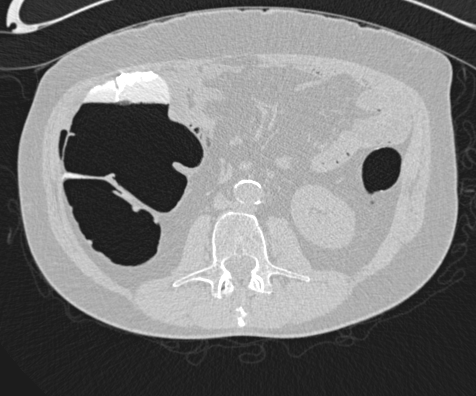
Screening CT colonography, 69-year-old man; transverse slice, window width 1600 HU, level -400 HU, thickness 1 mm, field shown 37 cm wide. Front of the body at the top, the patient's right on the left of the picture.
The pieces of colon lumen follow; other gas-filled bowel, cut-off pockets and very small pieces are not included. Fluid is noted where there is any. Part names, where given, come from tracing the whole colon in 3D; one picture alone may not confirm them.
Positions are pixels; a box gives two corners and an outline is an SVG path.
The fluid lies against the front wall of the bowel, so the patient is prone (face down).
Level: about 5 cm above the iliac crests. The open lumen of the colon shows in 3 places.
| Part | Side | Place | Width | Content |
| --- | --- | --- | --- | --- |
| colon | on the patient's right | outline M140 70H151L167 80L170 103L166 115L170 121L184 126L202 150L194 166L175 160L171 163L186 183L175 205L167 211L143 202L114 178V172L84 174L67 170L64 163L68 139L76 134L71 131L73 119L86 93L121 73Z | 7.2 cm | 20% of it is fluid, tagged (310 HU), up to 28 mm deep, fluid at x1=82 y1=70 x2=170 y2=105 |
| colon | on the patient's right | outline M72 175L74 179L105 181L115 189L111 192L128 203L133 212H148L159 226L153 255L143 262L126 265L95 249L93 240L82 232L64 188V182Z | 4.2 cm | gas-filled; some tagged residue lies along the wall |
| colon | on the patient's left | x1=363 y1=148 x2=400 y2=192 | 2.8 cm | gas |